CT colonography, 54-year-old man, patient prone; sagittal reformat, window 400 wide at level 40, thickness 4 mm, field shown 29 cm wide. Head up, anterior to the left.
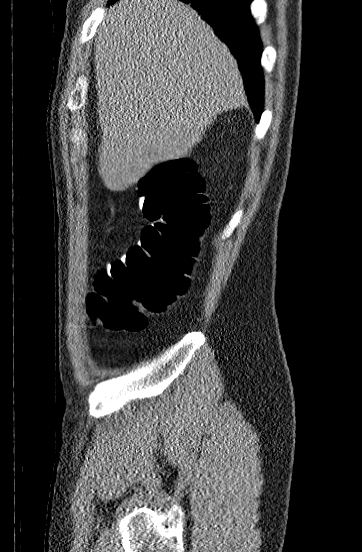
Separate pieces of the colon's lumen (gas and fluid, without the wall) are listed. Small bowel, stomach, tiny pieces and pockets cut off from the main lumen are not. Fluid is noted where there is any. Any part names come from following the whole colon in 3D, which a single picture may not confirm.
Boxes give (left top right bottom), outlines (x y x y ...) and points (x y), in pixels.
The plane lies 13 cm right of the midline. One piece of colon lumen.
1. Ascending colon near the cecum: outline (180 160 194 165 182 173 198 174 203 189 191 192 202 195 198 204 207 206 194 255 187 255 188 272 180 273 187 278 185 287 158 310 129 295 144 324 132 330 106 326 88 309 92 294 110 306 96 278 103 273 115 281 116 262 127 271 133 247 153 258 142 245 142 231 150 226 163 238 156 224 171 224 163 211 152 219 146 215 149 195 140 193 139 183); 3.5 cm wide; gas-filled; some tagged residue lies along the wall.